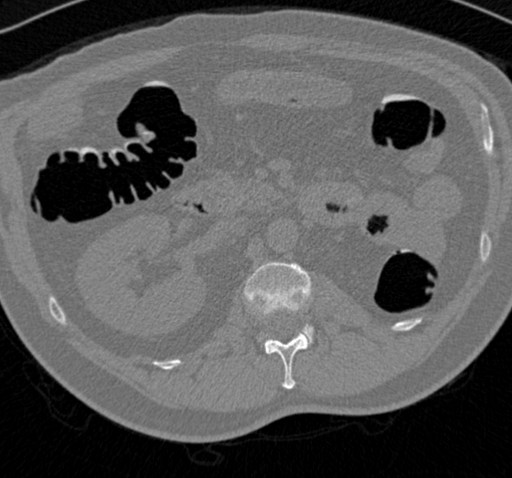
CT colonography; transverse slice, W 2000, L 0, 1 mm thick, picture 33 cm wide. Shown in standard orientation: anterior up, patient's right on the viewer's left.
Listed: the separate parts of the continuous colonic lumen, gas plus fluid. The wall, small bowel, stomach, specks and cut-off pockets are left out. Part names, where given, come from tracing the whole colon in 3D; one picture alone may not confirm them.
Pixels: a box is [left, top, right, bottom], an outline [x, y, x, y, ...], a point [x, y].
Position: prone (lying on the front), as the fluid layers on the anterior side.
Level: about 10 cm above the iliac crests. The open lumen of the colon shows in 4 places.
Stretch from the transverse colon to the ascending colon, on the patient's right, at outline [150, 81, 166, 83, 180, 111, 193, 121, 194, 135, 183, 140, 194, 143, 195, 155, 169, 156, 168, 162, 182, 166, 180, 174, 162, 170, 165, 187, 146, 180, 151, 193, 145, 198, 130, 183, 131, 202, 121, 195, 116, 201, 109, 189, 111, 206, 101, 214, 77, 221, 61, 214, 45, 218, 35, 188, 53, 154, 61, 164, 70, 148, 90, 147, 104, 169, 104, 153, 119, 166, 116, 149, 127, 162, 140, 160, 131, 144, 153, 152, 147, 145, 157, 137, 153, 130, 136, 121, 135, 135, 125, 136, 118, 126, 134, 95]: 3.8 cm wide, a little fluid, tagged (410 HU), up to 6 mm deep, fluid at [143, 81, 169, 88] and [69, 147, 97, 155]. Transverse colon near the splenic flexure, on the patient's left, at [373, 95, 429, 148]: 2.9 cm wide, 10% of it is fluid, contrast-tagged, about 540 HU, up to 6 mm deep, fluid at [383, 95, 417, 104]. Descending colon, on the patient's left, at [375, 253, 435, 311]: 2.9 cm wide, gas-filled, no fluid. Transverse colon near the splenic flexure, on the patient's left, at [433, 110, 444, 135]: 0.7 cm wide, gas-filled, no fluid.